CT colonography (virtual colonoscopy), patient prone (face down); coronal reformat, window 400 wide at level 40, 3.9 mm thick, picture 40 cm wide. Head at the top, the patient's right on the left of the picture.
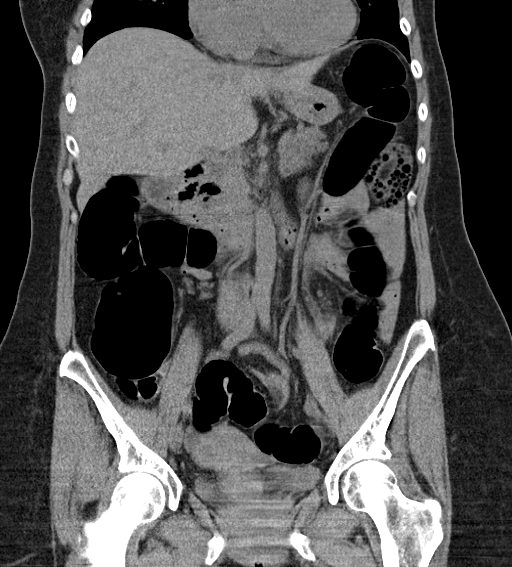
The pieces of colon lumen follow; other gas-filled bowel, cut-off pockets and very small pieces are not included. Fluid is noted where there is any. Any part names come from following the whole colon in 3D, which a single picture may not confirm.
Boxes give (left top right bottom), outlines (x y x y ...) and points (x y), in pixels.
The open lumen of the colon shows in 11 places.
| Part | Side | Place | Width | Content |
| --- | --- | --- | --- | --- |
| transverse colon running into the hepatic flexure | on the patient's right | (78 194 136 277) | 3.8 cm | gas |
| cecum near the ascending colon | on the patient's right | (92 270 171 377) | 5.3 cm | gas |
| transverse colon | on the patient's right | (140 221 186 264) | 3.1 cm | gas |
| transverse colon | on the patient's right | (188 231 214 264) | 2.0 cm | gas |
| sigmoid colon | near the midline | outline (213 361 231 365 249 383 251 394 262 398 265 411 261 418 247 425 230 417 230 406 239 388 228 389 231 376 226 374 220 381 226 401 225 411 209 423 196 420 194 403 202 399 197 391 197 380 204 367) | 2.3 cm | gas |
| sigmoid colon | on the patient's left | (256 426 319 462) | 2.2 cm | gas |
| transverse colon | on the patient's left | outline (363 121 389 125 392 128 390 135 368 159 353 183 342 192 331 192 326 188 326 179 335 152 347 133) | 2.6 cm | gas |
| junction of the sigmoid and descending colon | on the patient's left | (334 332 381 380) | 2.6 cm | gas |
| left colic (splenic) flexure running into the transverse colon | on the patient's left | outline (366 47 381 48 375 53 392 54 403 70 404 77 400 83 385 84 369 92 372 94 402 88 408 105 404 116 399 120 372 115 369 111 375 105 364 104 352 93 361 85 361 81 356 76 348 74 345 77 345 74 357 57 356 53) | 2.7 cm | gas |
| transverse colon | on the patient's left | (350 249 381 293) | 1.8 cm | gas |
| descending colon | on the patient's left | (368 142 411 204) | 2.8 cm | part gas, part fluid |